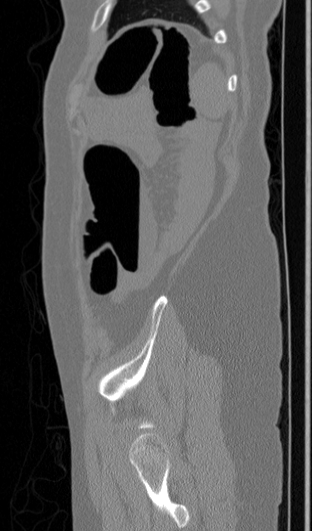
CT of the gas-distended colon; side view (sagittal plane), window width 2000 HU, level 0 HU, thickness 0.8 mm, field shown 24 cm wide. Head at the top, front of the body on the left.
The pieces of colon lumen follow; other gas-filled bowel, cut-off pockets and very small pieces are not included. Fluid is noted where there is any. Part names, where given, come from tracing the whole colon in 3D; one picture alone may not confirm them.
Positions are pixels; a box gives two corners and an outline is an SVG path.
Patient supine: fluid settles along the posterior wall.
The plane lies 10 cm left of the midline. 4 separate pieces of colon lumen.
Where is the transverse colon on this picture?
x1=84 y1=145 x2=151 y2=271, 4.3 cm wide, fluid fills about 15%, not tagged, about 20 HU, up to 13 mm deep, fluid at x1=136 y1=178 x2=151 y2=269; x1=91 y1=250 x2=116 y2=293, 2.0 cm wide; splenic flexure running into the transverse colon, outline M142 27L150 28L157 42L145 69L128 90L105 93L95 79L99 63L112 43L129 30Z, 3.3 cm wide.
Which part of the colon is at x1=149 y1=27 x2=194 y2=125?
Descending colon running into the splenic flexure, 2.9 cm wide.